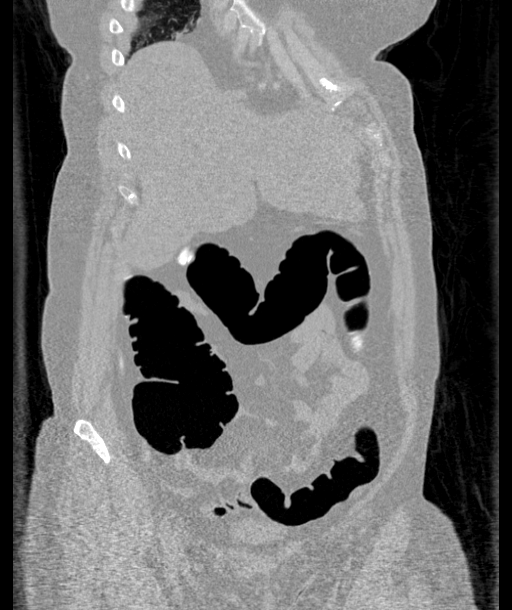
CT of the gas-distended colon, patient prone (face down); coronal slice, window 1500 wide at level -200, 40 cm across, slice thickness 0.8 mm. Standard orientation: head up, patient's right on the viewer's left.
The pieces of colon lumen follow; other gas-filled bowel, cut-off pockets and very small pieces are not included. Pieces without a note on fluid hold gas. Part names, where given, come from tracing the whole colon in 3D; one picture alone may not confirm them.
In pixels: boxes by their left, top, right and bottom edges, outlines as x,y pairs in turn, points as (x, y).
Colon lumen: 4 pieces.
1. Cecum near the ascending colon, on the patient's right: outline (135,276,158,282,175,296,176,307,193,316,203,336,194,345,207,344,209,355,214,354,224,363,221,371,231,381,231,389,224,393,234,395,237,409,229,421,218,422,222,430,209,446,187,447,186,436,182,434,178,438,179,449,167,453,152,446,136,427,132,400,135,387,144,382,177,385,179,381,145,377,142,366,135,362,139,351,133,349,132,343,138,338,130,335,129,328,139,318,130,318,131,314,124,311,126,284); 4.6 cm wide.
2. Transverse colon, on the patient's left: outline (323,231,339,235,362,256,368,275,367,292,348,300,340,297,337,277,359,266,332,272,330,259,334,251,329,248,325,256,326,288,321,300,295,327,271,340,243,343,236,339,189,283,187,270,200,247,210,244,224,249,252,278,258,296,247,312,251,316,265,301,267,285,281,272,280,264,294,242); 4.0 cm wide; gas, with bright residue at its wall.
3. Sigmoid colon, on the patient's left: outline (362,430,369,430,375,436,378,466,372,479,356,485,321,516,299,524,273,519,260,507,251,492,258,479,267,479,278,487,283,494,283,507,288,509,293,493,305,487,312,491,312,483,321,475,329,480,333,477,331,470,335,461,352,458,364,463,364,456,356,449,356,435); 2.3 cm wide.
4. Transverse colon, on the patient's left: (l=346, t=305, r=366, b=329); 1.5 cm wide.